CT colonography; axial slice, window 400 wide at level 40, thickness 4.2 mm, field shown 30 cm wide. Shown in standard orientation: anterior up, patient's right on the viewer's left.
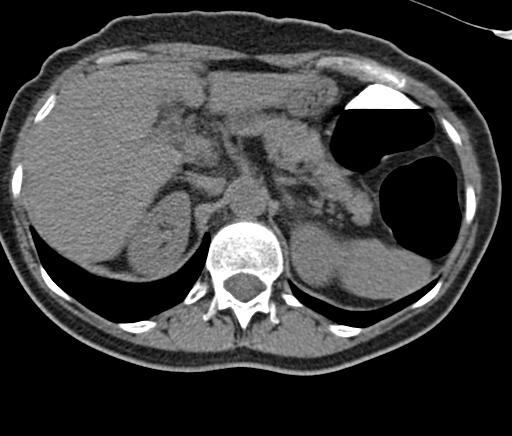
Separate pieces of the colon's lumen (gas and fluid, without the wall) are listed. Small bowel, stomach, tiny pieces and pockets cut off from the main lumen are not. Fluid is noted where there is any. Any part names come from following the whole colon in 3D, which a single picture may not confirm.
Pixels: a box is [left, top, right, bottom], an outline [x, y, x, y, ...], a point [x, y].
Patient prone: fluid settles along the front wall.
The slice lies about 13 cm above the top of the iliac crests. The open lumen of the colon shows in 2 places.
| Part | Side | Place | Width | Content |
| --- | --- | --- | --- | --- |
| transverse colon near the splenic flexure | on the patient's left | [334, 85, 430, 168] | 3.9 cm | fluid fills about 25%, contrast-tagged, about 890 HU, up to 15 mm deep, fluid at [346, 85, 420, 110] |
| descending colon near the splenic flexure | on the patient's left | [381, 159, 458, 255] | 4.3 cm | gas |